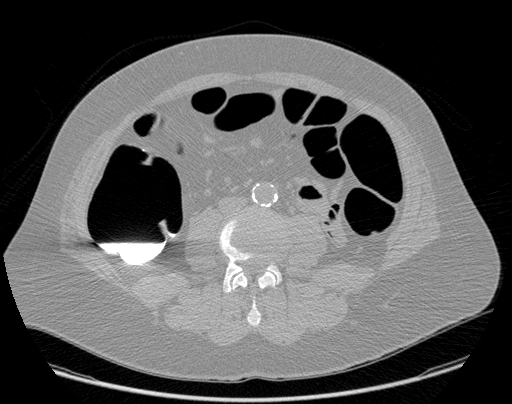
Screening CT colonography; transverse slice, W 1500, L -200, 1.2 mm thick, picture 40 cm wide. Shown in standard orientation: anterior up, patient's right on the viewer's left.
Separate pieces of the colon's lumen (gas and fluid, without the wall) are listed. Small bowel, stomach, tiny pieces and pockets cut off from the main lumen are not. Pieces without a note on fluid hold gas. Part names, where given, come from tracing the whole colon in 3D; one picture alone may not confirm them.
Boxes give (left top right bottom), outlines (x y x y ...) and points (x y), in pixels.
Position: supine, as the fluid layers on the back side.
Level: about 2 cm above the iliac crests. The open lumen of the colon shows in 3 places.
1. Ascending colon running into the cecum, on the patient's right: (88 145 181 264); 5.5 cm wide; 15% of it is fluid, tagged bright, near 1930 HU, up to 24 mm deep, fluid at (100 234 163 264).
2. Descending colon, on the patient's left: outline (360 115 375 119 391 141 401 180 401 195 397 201 390 200 359 180 341 147 342 132); 3.7 cm wide.
3. Descending colon, on the patient's left: (345 188 394 235); 3.0 cm wide.